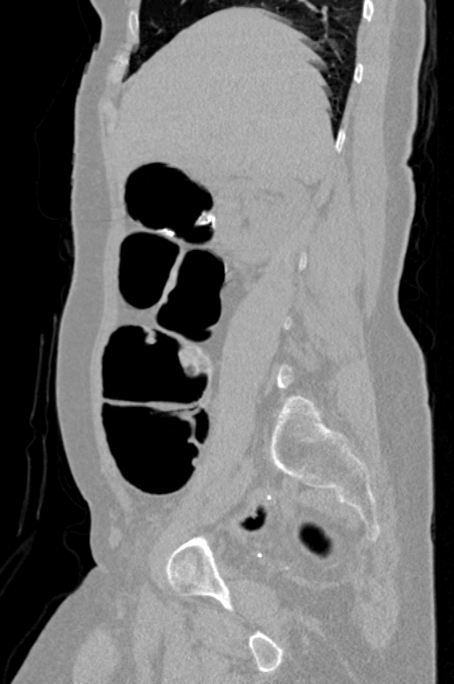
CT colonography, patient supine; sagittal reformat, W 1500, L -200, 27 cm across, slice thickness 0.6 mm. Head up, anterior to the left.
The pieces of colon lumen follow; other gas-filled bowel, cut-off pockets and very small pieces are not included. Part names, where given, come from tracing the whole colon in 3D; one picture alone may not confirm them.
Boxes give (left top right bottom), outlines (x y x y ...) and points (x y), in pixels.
The plane lies 5 cm right of the midline. Colon lumen: 6 pieces.
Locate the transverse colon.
(119 232 178 308), 3.0 cm wide, filled with gas; (157 250 224 340), 3.0 cm wide, gas only.
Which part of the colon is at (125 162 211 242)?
Hepatic flexure, 3.6 cm wide, gas-filled; some tagged residue lies along the wall.
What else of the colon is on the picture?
Cecum, (102 403 197 493), 4.3 cm wide, filled with gas.
Cecum, (103 326 205 402), 3.5 cm wide, filled with gas.
Upper rectum or lowest sigmoid colon, (302 527 327 552), 1.0 cm wide, gas only.